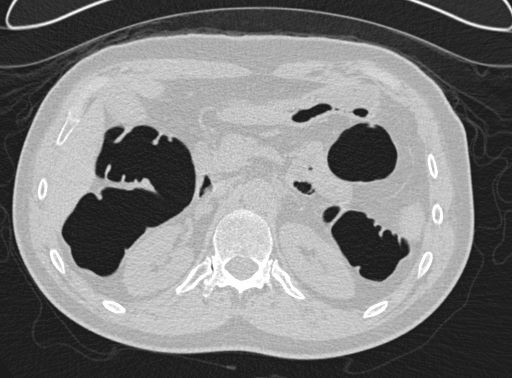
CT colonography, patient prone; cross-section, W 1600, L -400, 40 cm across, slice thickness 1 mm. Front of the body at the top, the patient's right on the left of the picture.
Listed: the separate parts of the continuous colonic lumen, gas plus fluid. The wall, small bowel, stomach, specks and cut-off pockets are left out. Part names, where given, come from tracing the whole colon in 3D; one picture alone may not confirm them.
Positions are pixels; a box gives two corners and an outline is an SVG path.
The slice lies about 14 cm above the iliac crests. Colon lumen: 4 pieces.
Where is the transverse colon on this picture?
Transverse colon running into the right colic (hepatic) flexure, on the patient's right, outline M139 126L157 132L152 145L156 146L165 136L169 142L175 138L187 149L194 172L193 192L179 212L157 225H146L123 248L117 267L100 275L77 264L62 234L63 226L89 193L99 201L106 188L158 193L144 176L129 181L124 173L119 180L108 178L110 163L103 177L96 173L107 131L123 129L112 141L117 144Z, 4.8 cm wide, gas-filled, no fluid; on the patient's left, x1=328 y1=124 x2=396 y2=180, 4.2 cm wide, no fluid.
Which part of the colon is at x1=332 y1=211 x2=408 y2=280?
Descending colon, 3.1 cm wide, gas only.
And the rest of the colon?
Descending colon, on the patient's left, x1=324 y1=207 x2=338 y2=221, 0.8 cm wide, no fluid.
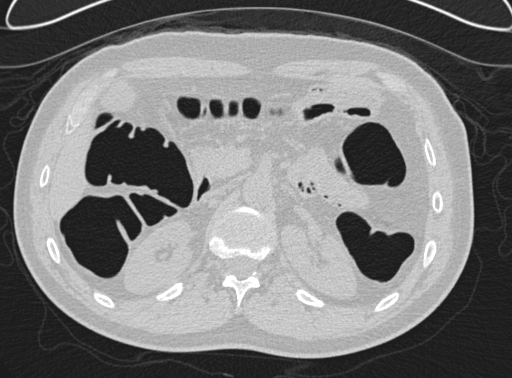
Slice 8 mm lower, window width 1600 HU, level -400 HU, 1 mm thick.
The open lumen of the colon shows in 9 places.
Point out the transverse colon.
On the patient's right, outline M115 121L116 128L125 123L131 126L129 139L135 136L136 128L142 132L151 128L162 136L164 148L170 142L175 145L192 184L186 206L146 184L113 182L110 173L104 184H93L87 179L86 162L92 141Z, 3.8 cm wide, no fluid; on the patient's right, x1=96 y1=114 x2=111 y2=127, 0.7 cm wide, filled with gas; transverse colon running into the right colic (hepatic) flexure, on the patient's right, outline M131 194H136L139 196H150L174 208L176 211L170 215L163 214L157 222L153 224H147L132 201L130 197Z, 1.8 cm wide, no fluid; on the patient's right, x1=178 y1=98 x2=199 y2=117, 1.4 cm wide, no fluid; near the midline, x1=210 y1=101 x2=221 y2=116, 0.9 cm wide, no fluid; near the midline, x1=243 y1=99 x2=259 y2=117, 1.3 cm wide, no fluid; on the patient's left, x1=343 y1=123 x2=405 y2=185, 3.9 cm wide, gas-filled, no fluid.
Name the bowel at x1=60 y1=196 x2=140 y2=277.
Right colic (hepatic) flexure running into the ascending colon, 4.1 cm wide, gas only.
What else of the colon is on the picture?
Descending colon, on the patient's left, outline M347 212L364 220L370 228V236L376 232L387 236L405 233L412 238L411 252L389 279L371 278L359 268L337 226L338 217Z, 3.5 cm wide, no fluid.
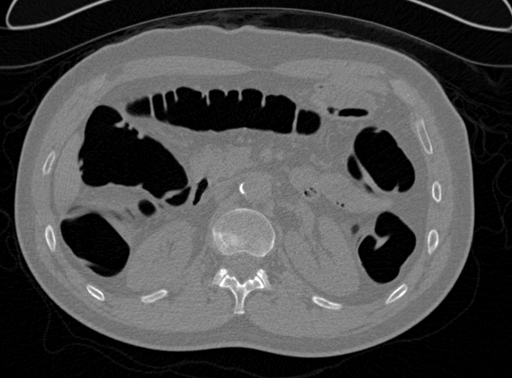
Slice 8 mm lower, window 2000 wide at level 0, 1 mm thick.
10 separate pieces of colon lumen.
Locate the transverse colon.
On the patient's right, outline M98 106L117 112L121 119L114 127L127 124L128 130L137 132L138 139L148 137L169 152L184 172V186L157 197L142 182L86 183L79 153L87 122Z, 4.3 cm wide, gas-filled, no fluid; on the patient's right, x1=128 y1=98 x2=149 y2=114, 1.1 cm wide, no fluid; across the midline, x1=153 y1=87 x2=295 y2=132, 2.5 cm wide, gas-filled, no fluid; on the patient's right, x1=166 y1=188 x2=189 y2=204, 0.7 cm wide, filled with gas; on the patient's left, x1=297 y1=110 x2=319 y2=133, 1.6 cm wide, no fluid; on the patient's left, x1=348 y1=157 x2=360 y2=178, 0.7 cm wide, filled with gas; on the patient's left, outline M366 128H373L374 133L387 132L409 161L413 170V182L407 189L400 191L398 183L389 190L383 189L362 164L354 146L358 134Z, 3.1 cm wide, gas-filled, no fluid.
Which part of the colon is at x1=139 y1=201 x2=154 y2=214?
Right colic (hepatic) flexure, 0.9 cm wide, filled with gas.
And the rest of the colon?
Ascending colon near the right colic (hepatic) flexure, on the patient's right, outline M91 213L104 219L128 247L124 265L114 274L102 275L93 270L90 266L97 265L78 256L63 237V221L70 222Z, 3.5 cm wide, no fluid.
Descending colon, on the patient's left, outline M385 212L396 216L412 232L415 240L411 252L399 266L397 274L388 281L380 282L367 272L359 254V247L367 236L375 240L373 246L375 251L389 239V234L381 236L375 231L378 217Z, 2.5 cm wide, gas only.